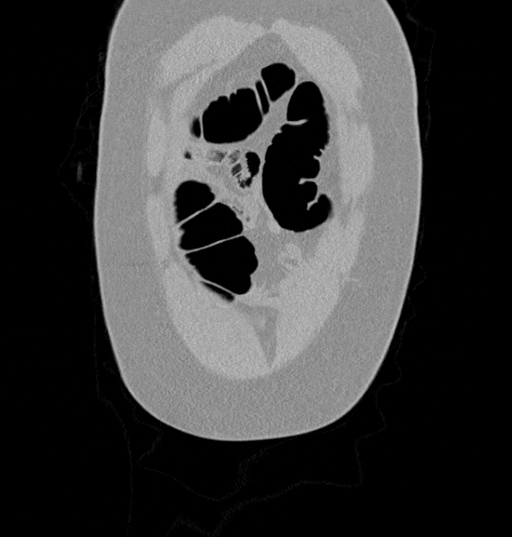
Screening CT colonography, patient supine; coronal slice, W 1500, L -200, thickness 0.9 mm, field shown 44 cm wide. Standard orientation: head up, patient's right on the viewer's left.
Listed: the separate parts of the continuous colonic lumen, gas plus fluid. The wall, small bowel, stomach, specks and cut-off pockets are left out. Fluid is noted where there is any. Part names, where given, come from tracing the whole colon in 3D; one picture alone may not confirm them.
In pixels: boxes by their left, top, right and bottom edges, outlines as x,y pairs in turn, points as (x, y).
The open lumen of the colon shows in 9 places.
1. Ascending colon near the cecum, on the patient's right: outline (186,181,205,184,213,195,213,198,205,207,197,209,179,221,177,206,175,203,177,199,176,195,180,185); 2.5 cm wide.
2. Upper cecum or lowest ascending colon, on the patient's right: outline (217,203,226,206,234,213,241,223,240,232,200,247,182,247,180,245,181,239,185,230,181,226); 2.9 cm wide.
3. Cecum near the ascending colon, near the midline: outline (240,236,251,244,257,262,249,274,249,287,245,292,237,293,205,278,196,265,190,262,191,258,187,254); 3.9 cm wide.
4. Transverse colon running into the right colic (hepatic) flexure, on the patient's right: (l=193, t=120, r=199, b=136); 0.6 cm wide.
5. Transverse colon near the right colic (hepatic) flexure, near the midline: (l=203, t=88, r=261, b=142); 3.6 cm wide.
6. Cecum, near the midline: (l=206, t=284, r=232, b=299); 0.4 cm wide.
7. Transverse colon, near the midline: (l=256, t=82, r=268, b=113); 0.6 cm wide.
8. Transverse colon, on the patient's left: (l=262, t=63, r=294, b=100); 2.3 cm wide.
9. Transverse colon, on the patient's left: (l=262, t=82, r=329, b=231); 3.9 cm wide.